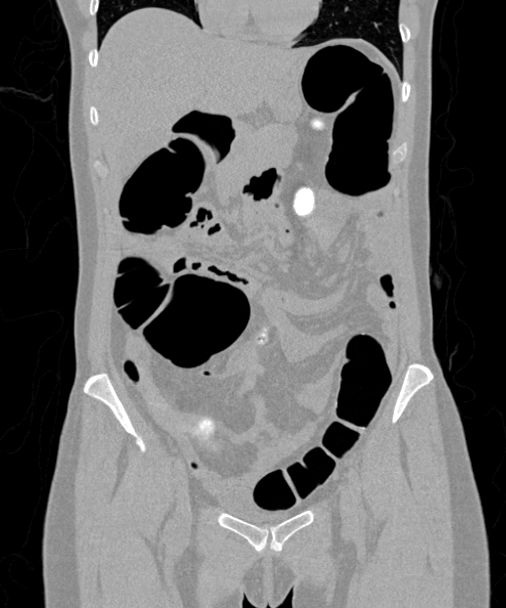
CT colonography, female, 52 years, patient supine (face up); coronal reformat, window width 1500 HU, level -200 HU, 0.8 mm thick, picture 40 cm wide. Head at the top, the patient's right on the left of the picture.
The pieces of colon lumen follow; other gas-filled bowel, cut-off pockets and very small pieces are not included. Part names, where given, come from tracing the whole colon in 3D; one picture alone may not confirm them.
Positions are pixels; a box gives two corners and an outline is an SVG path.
The open lumen of the colon shows in 10 places.
1. Ascending colon, on the patient's right: outline M127 258L141 259L152 267L161 279L157 288L168 285L158 306L134 329L119 312L131 302L117 306L114 298L116 280L125 273L118 271L119 265Z; 2.8 cm wide; filled with gas.
2. Right colic (hepatic) flexure running into the ascending colon, on the patient's right: x1=120 y1=138 x2=203 y2=233; 4.7 cm wide; no fluid.
3. Ascending colon near the cecum, on the patient's right: x1=143 y1=274 x2=249 y2=366; 5.8 cm wide; gas only.
4. Transverse colon, on the patient's right: outline M201 417H209L213 421L214 429L209 436V439L215 444L216 448H211L210 446H207L196 436L192 435L191 432L181 431L179 428L180 425L195 426L199 418Z; 1.4 cm wide; fluid-filled, almost no gas, tagged bright, near 250 HU.
5. Sigmoid colon, near the midline: x1=254 y1=470 x2=295 y2=509; 2.6 cm wide; gas only.
6. Sigmoid colon, on the patient's left: outline M317 447L334 462V466L321 483H317L302 497L287 469L296 463L307 469L304 462L305 455Z; 1.9 cm wide; no fluid.
7. Transverse colon, on the patient's left: x1=294 y1=189 x2=313 y2=214; 1.5 cm wide; filled with fluid, tagged bright, near 1510 HU.
8. Descending colon running into the splenic flexure, on the patient's left: x1=302 y1=45 x2=392 y2=195; 4.5 cm wide; filled with gas.
9. Sigmoid colon, on the patient's left: outline M334 422H337L358 434L357 438L351 446L345 450L340 455V457H337L323 443V438L326 431Z; 2.1 cm wide; no fluid.
10. Sigmoid colon near the descending colon, on the patient's left: x1=337 y1=335 x2=390 y2=426; 3.7 cm wide; gas only.